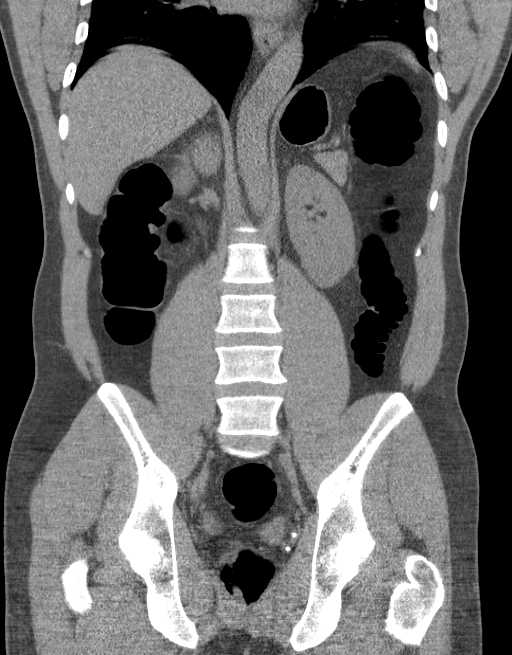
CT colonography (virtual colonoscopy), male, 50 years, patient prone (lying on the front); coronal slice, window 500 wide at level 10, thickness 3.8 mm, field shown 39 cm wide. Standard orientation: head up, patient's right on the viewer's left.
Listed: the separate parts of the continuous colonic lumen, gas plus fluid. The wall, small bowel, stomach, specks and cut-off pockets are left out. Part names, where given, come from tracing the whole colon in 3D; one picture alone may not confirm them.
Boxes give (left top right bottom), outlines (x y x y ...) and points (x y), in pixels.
Colon lumen: 6 pieces.
Stretch from the hepatic flexure to the upper cecum or lowest ascending colon, on the patient's right, at (101 166 168 305): 4.2 cm wide, gas-filled, no fluid. Cecum near the ascending colon, on the patient's right, at (106 310 151 342): 2.5 cm wide, filled with gas. Upper rectum or lowest sigmoid colon, near the midline, at (224 466 274 520): 3.2 cm wide, gas-filled, no fluid. Rectum, near the midline, at outline (241 559 252 560 251 561 254 562 252 565 253 567 257 565 262 566 263 570 270 568 267 570 269 575 265 580 266 582 259 589 259 593 248 601 247 600 249 599 246 598 244 590 249 589 247 587 244 588 245 586 243 584 246 583 244 581 248 580 247 578 243 577 247 571 241 566 239 567 239 569 243 571 239 571 239 564 243 561): 1.4 cm wide, filled with gas. Descending colon near the splenic flexure, on the patient's left, at (350 84 420 163): 4.5 cm wide, filled with gas. Descending colon, on the patient's left, at outline (370 244 378 245 385 255 390 274 397 280 404 296 402 304 405 306 400 319 391 322 395 325 387 325 388 331 381 331 386 334 385 339 373 341 383 346 382 350 373 352 374 356 382 357 374 373 360 362 353 346 361 317 369 311 375 315 382 313 374 303 368 302 362 288 365 277 361 274 361 258): 2.5 cm wide, gas only.